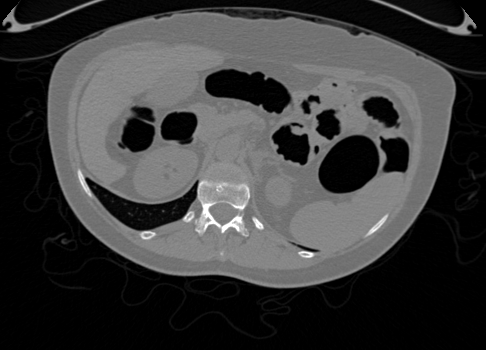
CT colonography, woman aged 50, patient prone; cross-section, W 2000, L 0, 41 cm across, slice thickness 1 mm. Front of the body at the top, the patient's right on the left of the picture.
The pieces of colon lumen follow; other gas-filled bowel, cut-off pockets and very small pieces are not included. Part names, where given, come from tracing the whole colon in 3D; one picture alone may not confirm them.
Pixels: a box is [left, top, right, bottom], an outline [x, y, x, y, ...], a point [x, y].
Level: about 13 cm above the top of the iliac crests. The open lumen of the colon shows in 4 places.
Colon, on the patient's right, at [122, 118, 153, 151]: 2.4 cm wide, filled with gas. Colon, on the patient's right, at [133, 108, 153, 120]: 0.9 cm wide, filled with gas. Colon, near the midline, at outline [222, 70, 234, 70, 248, 75, 259, 72, 265, 81, 270, 78, 281, 84, 289, 100, 280, 112, 276, 112, 268, 111, 262, 103, 255, 104, 240, 98, 213, 95, 206, 89, 206, 79]: 2.3 cm wide, gas only. Colon, on the patient's left, at [319, 136, 378, 192]: 4.1 cm wide, gas-filled, no fluid.